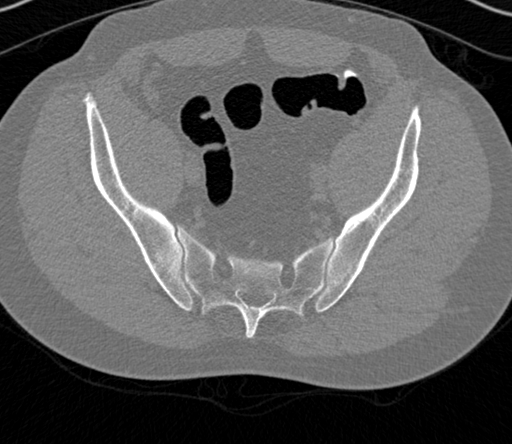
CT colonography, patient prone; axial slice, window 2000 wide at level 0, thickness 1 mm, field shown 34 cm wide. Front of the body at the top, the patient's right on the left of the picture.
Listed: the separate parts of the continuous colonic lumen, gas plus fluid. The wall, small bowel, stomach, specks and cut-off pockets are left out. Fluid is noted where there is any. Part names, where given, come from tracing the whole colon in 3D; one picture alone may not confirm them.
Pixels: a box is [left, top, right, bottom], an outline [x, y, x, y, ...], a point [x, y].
The slice lies about 9 cm below the top of the iliac crests. Colon lumen: 4 pieces.
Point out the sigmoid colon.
On the patient's right, outline [196, 97, 203, 97, 209, 105, 209, 109, 201, 112, 198, 117, 204, 121, 213, 118, 223, 134, 224, 141, 222, 143, 211, 141, 199, 145, 183, 130, 181, 121, 182, 110, 190, 100], 1.5 cm wide; near the midline, [204, 147, 231, 204], 1.7 cm wide; near the midline, [224, 84, 261, 128], 2.3 cm wide; on the patient's left, outline [347, 70, 357, 75, 356, 79, 361, 85, 365, 100, 354, 113, 318, 106, 317, 99, 313, 97, 308, 101, 310, 107, 306, 103, 301, 107, 299, 115, 291, 115, 281, 108, 273, 95, 273, 85, 278, 79, 323, 74, 334, 76, 336, 87, 341, 91, 347, 84], 2.1 cm wide, under 5% fluid, contrast-tagged, about 1010 HU, up to 6 mm deep, fluid at [346, 70, 357, 78].